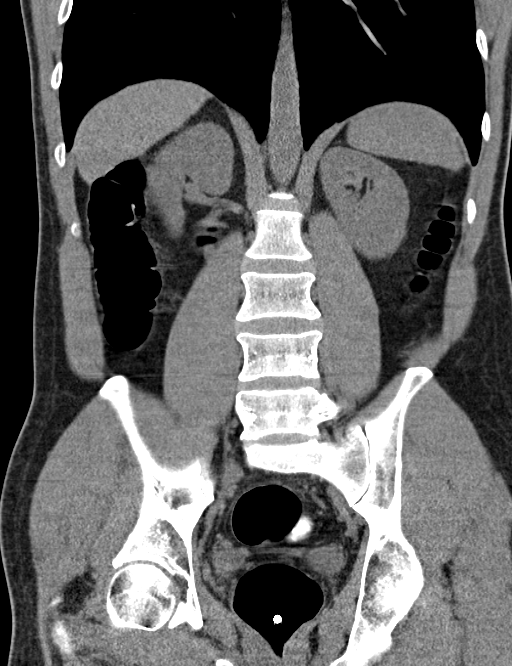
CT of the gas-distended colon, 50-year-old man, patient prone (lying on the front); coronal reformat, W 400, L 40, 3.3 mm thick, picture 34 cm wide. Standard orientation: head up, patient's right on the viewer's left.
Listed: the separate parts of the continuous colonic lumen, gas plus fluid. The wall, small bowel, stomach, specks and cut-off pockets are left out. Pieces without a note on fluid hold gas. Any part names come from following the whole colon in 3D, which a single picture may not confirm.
In pixels: boxes by their left, top, right and bottom edges, outlines as x,y pairs in turn, points as (x, y).
The open lumen of the colon shows in 7 places.
1. Hepatic flexure running into the ascending colon, on the patient's right: outline (98,180,130,188,140,197,139,212,131,200,131,218,112,226,138,225,134,229,142,232,152,254,152,263,147,268,156,273,159,282,153,305,141,313,129,312,147,317,148,323,140,341,127,348,114,344,106,331,108,316,117,311,105,304,97,274,100,267,96,263,89,211); 3.5 cm wide.
2. Hepatic flexure, on the patient's right: (l=108, t=162, r=141, b=185); 1.3 cm wide.
3. Sigmoid colon near the rectum, near the midline: (l=233, t=487, r=298, b=543); 2.9 cm wide.
4. Rectum, near the midline: outline (265,566,282,566,299,572,317,587,321,597,316,612,302,620,283,640,280,653,276,647,282,642,282,616,279,613,272,616,271,625,279,625,271,639,235,608,237,589,243,578); 3.2 cm wide; gas, with bright residue at its wall.
5. Descending colon, on the patient's left: (l=421, t=253, r=438, b=265); 0.8 cm wide.
6. Descending colon near the splenic flexure, on the patient's left: (l=425, t=237, r=448, b=252); 0.9 cm wide.
7. Descending colon near the splenic flexure, on the patient's left: (l=431, t=221, r=452, b=235); 0.9 cm wide.